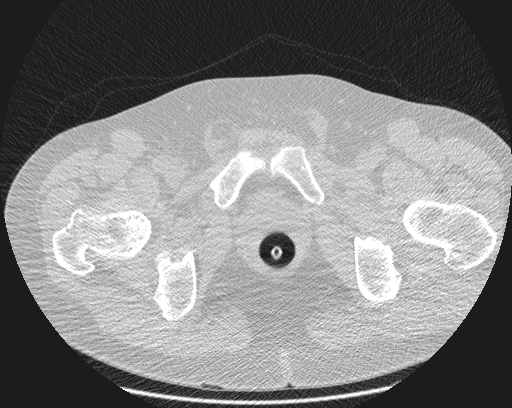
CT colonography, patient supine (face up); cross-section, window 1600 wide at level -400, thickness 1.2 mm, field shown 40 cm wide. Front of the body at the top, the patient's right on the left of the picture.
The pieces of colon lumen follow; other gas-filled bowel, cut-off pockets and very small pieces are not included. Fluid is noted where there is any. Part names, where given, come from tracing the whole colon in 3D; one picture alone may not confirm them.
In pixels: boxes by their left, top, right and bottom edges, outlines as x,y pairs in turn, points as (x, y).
Level: about 20 cm below the top of the iliac crests. The open lumen of the colon shows in one place.
1. Rectum, near the midline: outline (278,234,282,234,288,237,288,239,293,245,293,255,291,259,287,261,288,262,270,264,270,262,266,261,261,257,260,247,267,237,272,237,274,235,277,236); 2.2 cm wide.